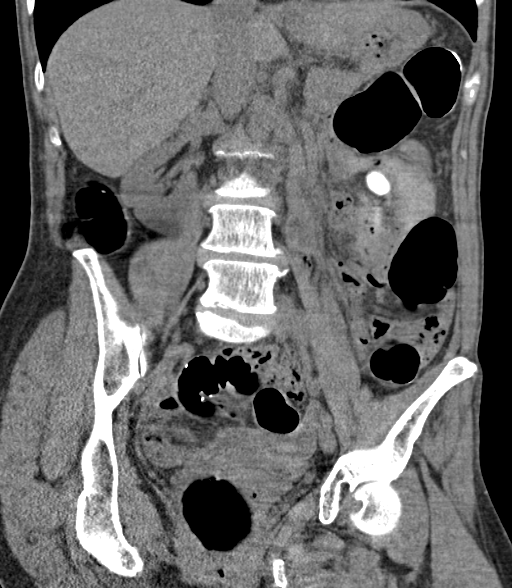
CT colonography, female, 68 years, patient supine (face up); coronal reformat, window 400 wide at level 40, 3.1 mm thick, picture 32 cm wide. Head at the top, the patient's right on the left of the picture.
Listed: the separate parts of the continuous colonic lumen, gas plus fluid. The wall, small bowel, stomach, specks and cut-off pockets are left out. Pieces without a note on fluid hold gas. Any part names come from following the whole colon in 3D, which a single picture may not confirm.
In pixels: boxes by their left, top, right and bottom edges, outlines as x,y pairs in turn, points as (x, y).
9 separate pieces of colon lumen.
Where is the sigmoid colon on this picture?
On the patient's right, outline (200,357,203,357,212,368,215,367,219,357,226,363,239,357,242,364,248,368,247,377,253,377,253,385,247,388,239,387,229,378,224,380,223,386,220,381,216,381,216,390,206,392,200,388,196,392,195,395,199,397,196,403,204,406,203,408,201,410,197,406,191,408,182,399,180,382,192,361), 1.7 cm wide; near the midline, (l=255, t=389, r=297, b=431), 1.8 cm wide; on the patient's left, (l=372, t=347, r=417, b=382), 1.9 cm wide.
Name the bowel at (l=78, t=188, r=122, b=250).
Hepatic flexure running into the ascending colon, 2.0 cm wide, a trace of fluid.
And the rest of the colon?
Rectum, (l=185, t=483, r=245, b=545), 3.1 cm wide.
Transverse colon near the left colic (splenic) flexure, on the patient's left, (l=335, t=74, r=419, b=151), 3.6 cm wide.
Transverse colon, on the patient's left, (l=369, t=173, r=387, b=192), 0.9 cm wide, filled with fluid, tagged (940 HU).
Transverse colon, on the patient's left, (l=390, t=219, r=455, b=304), 3.5 cm wide.
Left colic (splenic) flexure, on the patient's left, (l=405, t=49, r=458, b=116), 2.9 cm wide, gas, with bright residue at its wall.